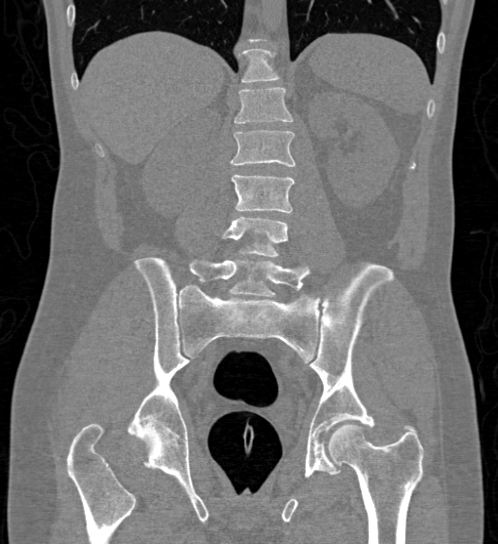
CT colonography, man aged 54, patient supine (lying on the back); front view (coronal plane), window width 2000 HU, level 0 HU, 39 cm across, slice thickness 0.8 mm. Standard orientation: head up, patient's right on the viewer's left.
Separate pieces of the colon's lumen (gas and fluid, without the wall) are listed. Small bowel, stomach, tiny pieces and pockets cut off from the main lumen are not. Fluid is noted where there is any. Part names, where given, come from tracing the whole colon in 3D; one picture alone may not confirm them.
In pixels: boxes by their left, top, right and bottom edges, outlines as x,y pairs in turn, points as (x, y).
Colon lumen: 2 pieces.
Rectum, near the midline, at outline (235,412,249,412,244,415,256,414,267,421,276,432,281,447,280,457,254,492,247,486,238,494,209,449,208,438,213,425,223,416) (less an island that is not lumen, at outline (248,416,251,418,249,420,249,423,253,426,254,432,256,434,253,440,251,453,248,457,246,457,244,453,243,440,241,434,243,432,245,420)): 2.7 cm wide. Colonic loop, near the midline, at (l=214, t=352, r=277, b=406): 3.7 cm wide.